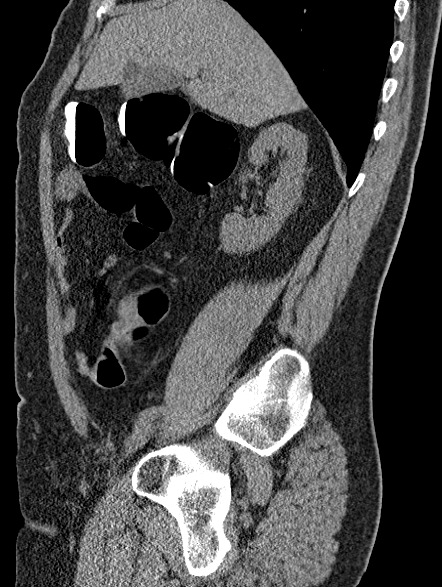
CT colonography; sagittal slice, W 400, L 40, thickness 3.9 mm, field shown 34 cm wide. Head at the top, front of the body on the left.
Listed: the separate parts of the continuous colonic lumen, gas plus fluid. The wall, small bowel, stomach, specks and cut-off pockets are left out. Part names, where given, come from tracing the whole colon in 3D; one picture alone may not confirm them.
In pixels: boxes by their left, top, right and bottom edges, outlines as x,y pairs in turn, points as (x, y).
Patient prone (lying on the front): fluid settles along the anterior wall.
The plane lies 6 cm right of the midline. The open lumen of the colon shows in 3 places.
1. Transverse colon: (l=65, t=102, r=104, b=164); 2.8 cm wide; 30% of it is fluid, tagged (780 HU), up to 11 mm deep, fluid at (l=65, t=102, r=78, b=161).
2. Hepatic flexure: outline (154,94,180,98,188,108,183,121,163,137,160,158,152,158,139,151,134,142,122,132,119,122,125,102,136,99,135,102,140,104); 3.4 cm wide; 5% of it is fluid, contrast-tagged, about 930 HU, up to 6 mm deep, fluid at (l=119, t=103, r=126, b=134).
3. Ascending colon: (l=174, t=114, r=237, b=192); 3.5 cm wide; gas-filled; some tagged residue lies along the wall.